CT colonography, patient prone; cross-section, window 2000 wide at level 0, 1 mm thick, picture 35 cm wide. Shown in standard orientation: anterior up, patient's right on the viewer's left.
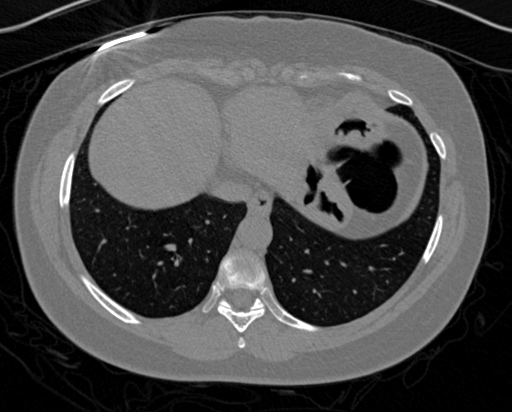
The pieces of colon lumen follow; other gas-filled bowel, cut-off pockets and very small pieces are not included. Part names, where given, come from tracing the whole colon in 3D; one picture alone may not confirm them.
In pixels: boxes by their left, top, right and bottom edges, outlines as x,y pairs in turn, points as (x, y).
Level: about 23 cm above the iliac crests. One piece of colon lumen.
1. Colon, on the patient's left: outline (385,141,393,144,399,154,398,161,390,168,396,190,390,205,382,211,374,212,353,202,346,187,351,179,343,181,338,173,350,158,335,160,331,157,342,148,375,156,377,148); 3.1 cm wide; no fluid.